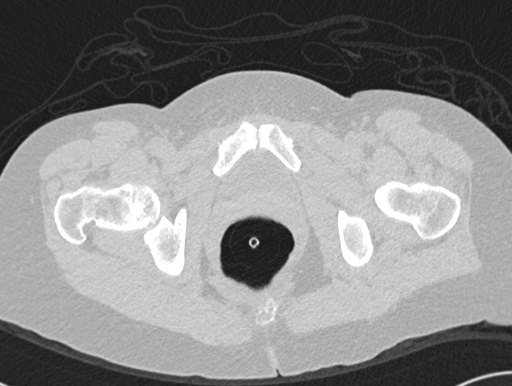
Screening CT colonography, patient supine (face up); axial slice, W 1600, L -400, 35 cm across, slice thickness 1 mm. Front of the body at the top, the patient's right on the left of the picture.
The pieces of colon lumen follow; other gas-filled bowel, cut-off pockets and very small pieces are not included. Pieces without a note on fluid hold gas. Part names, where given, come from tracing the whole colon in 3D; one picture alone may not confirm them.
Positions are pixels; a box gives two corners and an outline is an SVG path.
Height: about 16 cm below the top of the iliac crests. The open lumen of the colon shows in one place.
| Part | Side | Place | Width |
| --- | --- | --- | --- |
| rectum | near the midline | x1=221 y1=219 x2=293 y2=287 | 4.2 cm |